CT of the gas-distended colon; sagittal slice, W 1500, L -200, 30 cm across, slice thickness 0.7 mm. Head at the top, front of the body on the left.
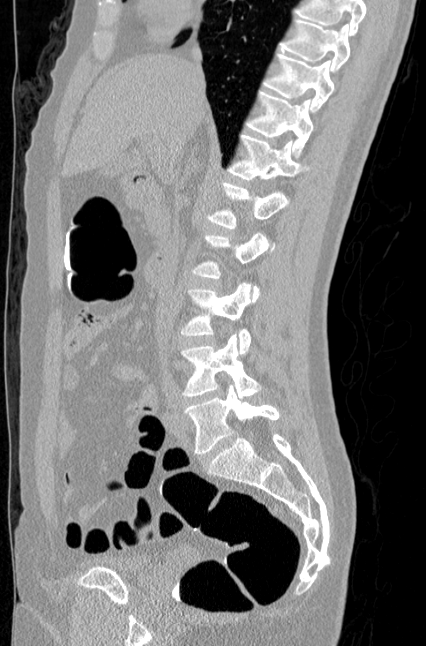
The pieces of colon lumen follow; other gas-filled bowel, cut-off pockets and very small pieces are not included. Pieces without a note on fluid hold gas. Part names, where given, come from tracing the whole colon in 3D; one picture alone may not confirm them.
In pixels: boxes by their left, top, right and bottom edges, outlines as x,y pairs in turn, points as (x, y).
Patient prone (face down): fluid settles along the anterior wall.
The plane lies 2 cm right of the midline. The open lumen of the colon shows in 3 places.
1. Colonic loop: (l=64, t=197, r=135, b=300); 4.2 cm wide; fluid fills about 5%, contrast-tagged, about 1050 HU, fluid at (l=64, t=228, r=76, b=289).
2. Colonic loop: outline (187,472,216,489,207,505,208,513,225,491,242,494,264,505,273,518,293,533,299,546,296,568,285,591,275,600,264,605,258,602,228,565,228,556,248,548,249,541,230,545,205,534,200,523,192,526,160,493,166,480); 3.8 cm wide; a trace of fluid.
3. Rectum: outline (210,561,224,568,238,590,251,602,251,608,208,610,195,606,194,603,190,605,184,601,177,601,173,597,172,591,185,573,201,563); 3.1 cm wide; about 5% fluid, contrast-tagged, about 880 HU, up to 8 mm deep, fluid at (l=172, t=583, r=182, b=601).